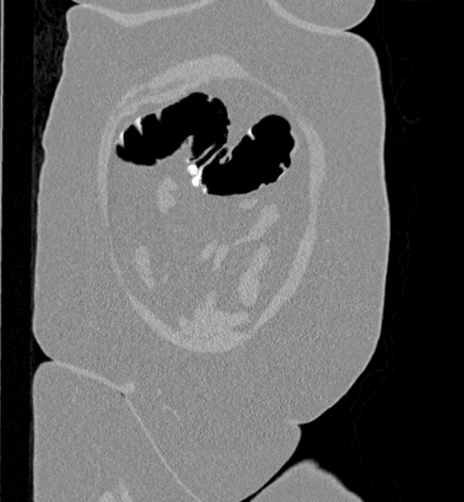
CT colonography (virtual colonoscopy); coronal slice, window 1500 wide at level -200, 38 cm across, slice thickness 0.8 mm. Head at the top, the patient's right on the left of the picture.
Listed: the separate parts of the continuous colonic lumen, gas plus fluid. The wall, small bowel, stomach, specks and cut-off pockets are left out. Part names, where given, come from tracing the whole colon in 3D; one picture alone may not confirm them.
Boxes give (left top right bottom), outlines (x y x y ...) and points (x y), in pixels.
Position: in right lateral decubitus, as the fluid layers on the right side.
The open lumen of the colon shows in 2 places.
Transverse colon running into the hepatic flexure, on the patient's right, at outline (195 92 207 96 208 102 217 98 229 122 225 125 225 142 203 163 197 165 216 144 210 144 194 158 193 134 152 164 137 164 118 155 117 145 125 147 124 134 130 126 142 135 141 123 146 116 154 114 160 121 165 108): 3.1 cm wide, gas-filled; some tagged residue lies along the wall. Transverse colon, near the midline, at outline (273 114 285 119 293 140 288 153 289 164 279 162 282 171 275 180 267 184 261 182 250 191 226 195 209 193 204 182 192 184 196 175 188 171 188 166 194 165 198 171 209 165 223 149 225 153 218 163 223 165 230 161 232 151 245 135 251 140 256 138 252 132 255 124): 3.6 cm wide, fluid fills about 5%, tagged (570 HU), up to 13 mm deep, fluid at (188 165 203 185).